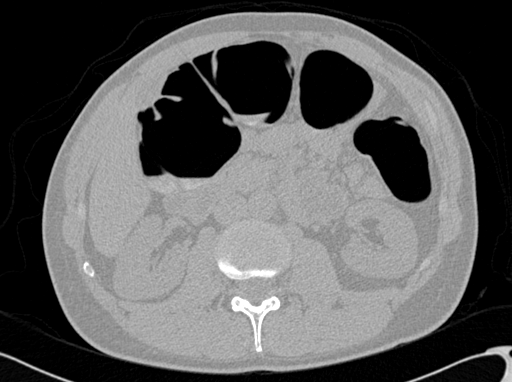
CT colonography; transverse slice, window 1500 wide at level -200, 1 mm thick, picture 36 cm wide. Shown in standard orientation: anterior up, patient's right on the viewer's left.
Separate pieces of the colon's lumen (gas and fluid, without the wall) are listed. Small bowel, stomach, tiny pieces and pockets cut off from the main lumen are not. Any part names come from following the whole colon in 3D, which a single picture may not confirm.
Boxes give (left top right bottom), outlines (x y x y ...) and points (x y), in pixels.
The fluid lies against the back wall of the bowel, so the patient is supine (face up).
The slice lies about 7 cm above the top of the iliac crests. Colon lumen: 4 pieces.
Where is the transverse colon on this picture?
Near the midline, outline (261 41 285 50 288 57 284 66 291 85 279 117 272 122 252 124 232 109 193 60 211 52 211 77 215 81 219 50), 4.8 cm wide, 5% of it is fluid, not tagged, about 70 HU, up to 8 mm deep, fluid at (240 114 268 124); on the patient's left, (300 50 372 128), 4.6 cm wide, gas-filled, no fluid.
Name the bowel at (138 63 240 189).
Ascending colon near the hepatic flexure, 5.3 cm wide, 10% of it is fluid, untagged (90 HU), up to 13 mm deep, fluid at (150 171 206 189).
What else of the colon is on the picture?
Descending colon, on the patient's left, outline (392 117 400 119 393 120 396 124 409 126 416 132 425 152 430 189 423 199 409 201 397 197 372 156 355 145 354 133 362 123), 3.4 cm wide, gas-filled, no fluid.